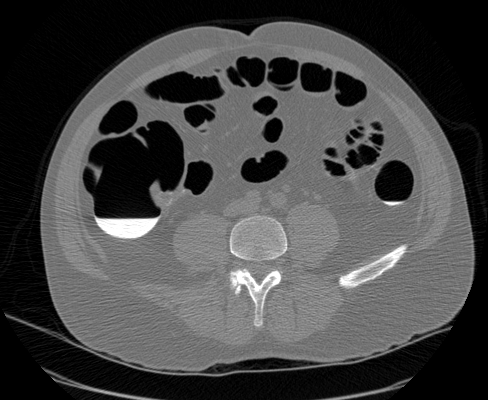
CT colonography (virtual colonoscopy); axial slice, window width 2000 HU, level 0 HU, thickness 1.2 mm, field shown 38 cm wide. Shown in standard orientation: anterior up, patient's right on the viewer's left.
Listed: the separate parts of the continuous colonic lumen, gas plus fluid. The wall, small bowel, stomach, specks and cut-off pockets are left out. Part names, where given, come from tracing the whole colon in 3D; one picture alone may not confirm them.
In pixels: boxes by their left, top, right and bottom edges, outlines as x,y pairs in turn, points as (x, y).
Position: supine (lying on the back), as the fluid layers on the posterior side.
Level: about 1 cm below the iliac crests. The open lumen of the colon shows in 2 places.
1. Cecum near the ascending colon, on the patient's right: outline (154,121,167,123,179,137,182,173,172,189,163,190,157,178,147,188,159,209,158,218,148,231,132,238,113,236,99,225,95,198,84,182,85,169,91,171,95,185,103,170,102,165,89,160,90,152,101,141,129,133,147,148,147,141,137,129,143,127,148,131,148,123); 4.5 cm wide; fluid fills about 15%, contrast-tagged, about 1070 HU, up to 18 mm deep, fluid at (l=96, t=216, r=158, b=238).
2. Sigmoid-descending junction, on the patient's left: (l=375, t=161, r=412, b=205); 2.8 cm wide; about 5% fluid, contrast-tagged, about 740 HU, up to 5 mm deep, fluid at (l=384, t=200, r=403, b=205).
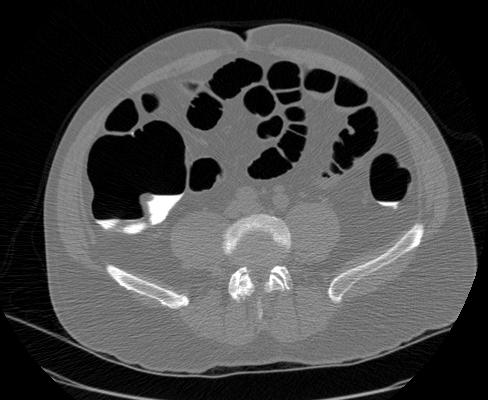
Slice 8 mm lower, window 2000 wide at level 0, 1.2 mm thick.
2 separate pieces of colon lumen.
1. Cecum near the ascending colon, on the patient's right: (l=87, t=121, r=185, b=233); 5.1 cm wide; fluid fills about 15%, contrast-tagged, about 1120 HU, up to 26 mm deep, fluid at (l=151, t=193, r=181, b=225) and (l=96, t=217, r=144, b=233).
2. Sigmoid-descending junction, on the patient's left: (l=370, t=154, r=409, b=207); 2.8 cm wide; 5% of it is fluid, contrast-tagged, about 800 HU, up to 6 mm deep, fluid at (l=378, t=200, r=398, b=207).
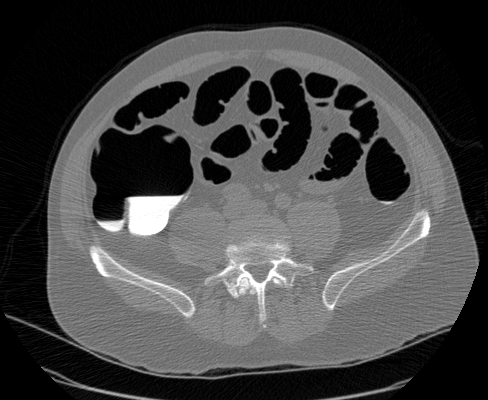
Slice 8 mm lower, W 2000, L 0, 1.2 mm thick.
Colon lumen: 2 pieces.
1. Cecum near the ascending colon, on the patient's right: (l=91, t=126, r=192, b=236); 5.5 cm wide; about 25% fluid, tagged (1180 HU), up to 36 mm deep, fluid at (l=128, t=191, r=186, b=236) and (l=97, t=218, r=124, b=232).
2. Sigmoid-descending junction, on the patient's left: (l=366, t=138, r=409, b=203); 2.8 cm wide; no fluid.